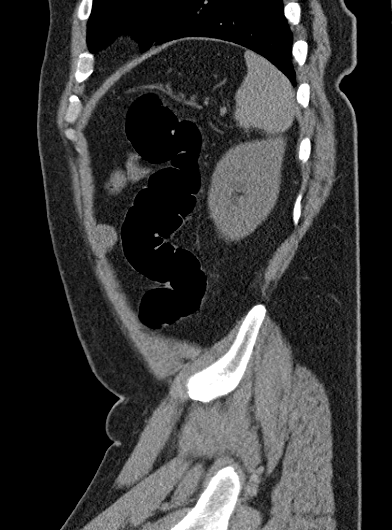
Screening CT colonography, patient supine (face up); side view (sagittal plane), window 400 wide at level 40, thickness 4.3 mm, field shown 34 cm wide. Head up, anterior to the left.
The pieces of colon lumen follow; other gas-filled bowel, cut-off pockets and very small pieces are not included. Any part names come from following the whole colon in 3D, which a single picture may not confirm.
Positions are pixels; a box gives two corners and an outline is an SVG path.
The plane lies 11 cm left of the midline. Colon lumen: one piece.
1. Descending colon near the sigmoid colon: outline M146 96L174 116L172 137L187 122L198 141L196 188L188 193L192 207L176 213L180 221L168 234L152 233L161 239L152 250L168 245L173 254L190 253L202 273L203 292L190 312L155 325L142 317L144 299L156 290L176 289L171 278H150L130 262L123 225L139 193L151 188L150 178L167 169L184 171L174 160L191 150L152 162L135 148L127 134L128 114Z; 3.7 cm wide; gas-filled, no fluid.